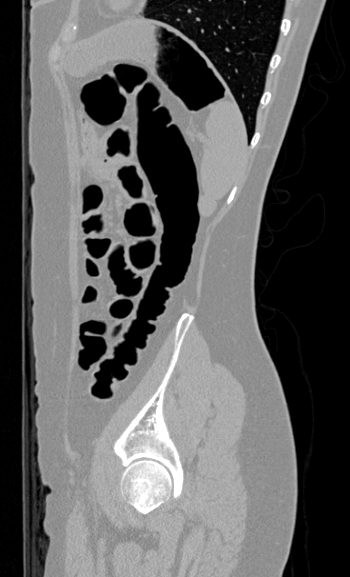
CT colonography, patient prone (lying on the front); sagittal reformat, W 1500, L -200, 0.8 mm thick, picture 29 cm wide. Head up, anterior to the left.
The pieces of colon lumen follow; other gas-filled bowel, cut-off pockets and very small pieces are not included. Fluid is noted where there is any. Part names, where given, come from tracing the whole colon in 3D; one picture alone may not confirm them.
In pixels: boxes by their left, top, right and bottom edges, outlines as x,y pairs in turn, points as (x, y).
The plane lies 10 cm left of the midline. Colon lumen: 3 pieces.
| Part | Place | Width |
| --- | --- | --- |
| colon | (l=81, t=74, r=125, b=124) | 3.1 cm |
| colon | outline (146,84,158,92,158,104,151,110,167,110,170,120,165,127,174,125,189,149,197,185,198,223,183,278,176,285,163,288,168,297,162,312,146,321,154,329,146,334,144,347,134,348,133,364,122,365,127,371,123,378,111,377,111,395,99,397,92,393,97,382,95,373,104,361,115,357,115,348,125,341,124,335,137,318,152,274,162,265,164,224,156,203,158,194,137,150,138,94) | 4.2 cm |
| colon | outline (120,64,139,68,146,73,146,77,139,84,136,84,131,91,125,89,117,79,114,69,117,65) | 1.8 cm |